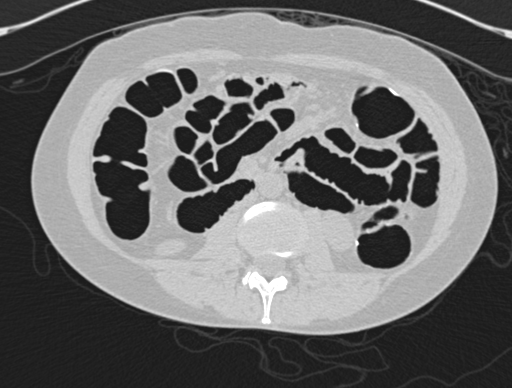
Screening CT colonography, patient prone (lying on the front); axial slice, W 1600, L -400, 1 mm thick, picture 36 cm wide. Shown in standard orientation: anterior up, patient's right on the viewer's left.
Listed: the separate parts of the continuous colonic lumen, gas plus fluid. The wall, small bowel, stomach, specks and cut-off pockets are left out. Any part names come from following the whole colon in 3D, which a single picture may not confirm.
Pixels: a box is [left, top, right, bottom], an outline [x, y, x, y, ...], a point [x, y].
Height: about 6 cm above the top of the iliac crests. Colon lumen: 6 pieces.
Hepatic flexure, on the patient's right, at [94, 107, 148, 239]: 2.9 cm wide, filled with gas. Transverse colon near the hepatic flexure, on the patient's right, at [126, 73, 180, 116]: 2.1 cm wide, no fluid. Transverse colon, on the patient's right, at [177, 69, 196, 92]: 1.0 cm wide, no fluid. Transverse colon, on the patient's left, at [352, 87, 413, 137]: 3.2 cm wide, gas-filled; some tagged residue lies along the wall. Descending colon, on the patient's left, at [358, 225, 409, 267]: 2.7 cm wide, gas-filled, no fluid. Descending colon, on the patient's left, at [374, 207, 396, 219]: 0.8 cm wide, gas-filled, no fluid.